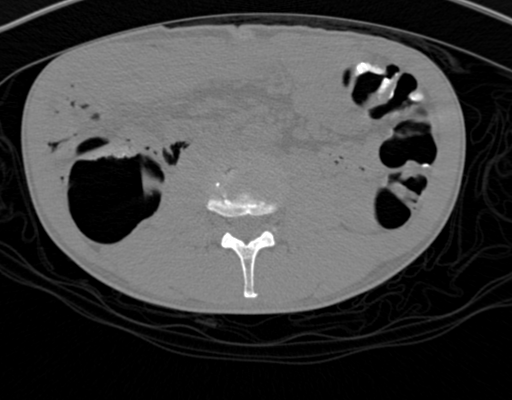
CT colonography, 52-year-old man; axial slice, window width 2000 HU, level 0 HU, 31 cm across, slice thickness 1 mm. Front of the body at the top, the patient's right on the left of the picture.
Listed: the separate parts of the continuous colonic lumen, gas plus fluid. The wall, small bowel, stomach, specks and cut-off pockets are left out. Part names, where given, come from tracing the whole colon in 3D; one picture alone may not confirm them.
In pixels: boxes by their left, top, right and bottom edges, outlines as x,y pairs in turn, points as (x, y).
Position: prone (face down), as the fluid layers on the front side.
Height: about 4 cm above the top of the iliac crests. Colon lumen: 7 pieces.
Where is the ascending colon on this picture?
On the patient's right, (l=68, t=155, r=162, b=242), 4.5 cm wide, gas, with bright residue at its wall.
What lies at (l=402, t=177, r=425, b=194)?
Descending colon, 0.7 cm wide, filled with gas.
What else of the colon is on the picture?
Cecum-ascending junction, on the patient's right, (l=78, t=138, r=105, b=151), 0.6 cm wide, filled with gas.
Transverse colon, on the patient's left, outline (362,62,381,69,383,72,381,75,383,76,378,86,373,91,369,92,365,99,358,103,355,101,352,94,360,76,356,73,356,68,357,65), 1.4 cm wide, fluid fills about 30%, tagged bright, near 840 HU, up to 9 mm deep, fluid at (l=356, t=62, r=383, b=75).
Transverse colon, on the patient's left, outline (405,73,412,76,415,80,415,88,412,89,406,95,407,98,403,100,399,106,394,107,379,117,373,117,371,112,375,108,387,104,393,98,398,81), 1.0 cm wide, gas-filled, no fluid.
Descending colon, on the patient's left, (l=376, t=189, r=409, b=227), 1.8 cm wide, filled with gas.
Transverse colon, on the patient's left, (l=380, t=122, r=435, b=166), 1.7 cm wide, gas only.